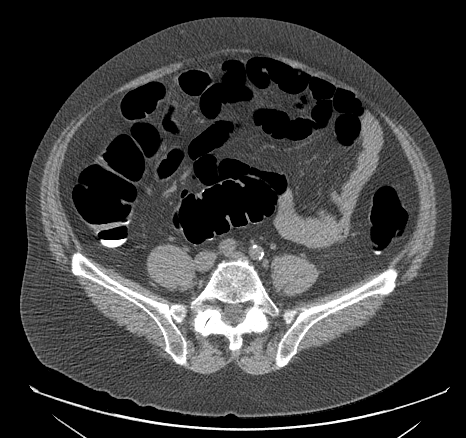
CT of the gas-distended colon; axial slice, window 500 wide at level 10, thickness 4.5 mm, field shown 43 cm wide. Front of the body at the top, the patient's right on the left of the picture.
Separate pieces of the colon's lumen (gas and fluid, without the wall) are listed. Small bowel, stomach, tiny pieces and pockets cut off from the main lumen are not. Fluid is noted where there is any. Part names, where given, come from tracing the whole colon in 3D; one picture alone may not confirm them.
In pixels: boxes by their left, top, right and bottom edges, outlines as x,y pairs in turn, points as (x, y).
Position: supine (face up), as the fluid layers on the back side.
The slice lies about 3 cm below the top of the iliac crests. The open lumen of the colon shows in 6 places.
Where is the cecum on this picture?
Cecum near the ascending colon, on the patient's right, outline (121,136,128,137,141,156,143,163,142,171,136,179,128,177,119,171,111,165,105,157,105,154,109,152,108,149,112,143), 2.7 cm wide; on the patient's right, (l=133, t=124, r=157, b=153), 1.8 cm wide.
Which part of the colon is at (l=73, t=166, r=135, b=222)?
Ascending colon near the cecum, 3.3 cm wide.
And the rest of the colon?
Ascending colon, on the patient's right, (l=99, t=227, r=125, b=246), 1.5 cm wide, about 40% fluid, contrast-tagged, about 1070 HU, up to 9 mm deep, fluid at (l=102, t=237, r=124, b=246).
Sigmoid colon, across the midline, outline (242,178,262,183,272,191,275,196,272,211,268,215,262,213,260,219,253,221,244,210,246,222,238,225,233,224,230,214,226,212,223,218,227,230,218,233,212,229,211,236,199,242,191,241,181,222,183,201,189,195,194,201,202,201,206,190,216,185,222,186,227,181,244,188,247,183), 3.2 cm wide.
Sigmoid colon near the descending colon, on the patient's left, (l=371, t=188, r=406, b=243), 2.8 cm wide.